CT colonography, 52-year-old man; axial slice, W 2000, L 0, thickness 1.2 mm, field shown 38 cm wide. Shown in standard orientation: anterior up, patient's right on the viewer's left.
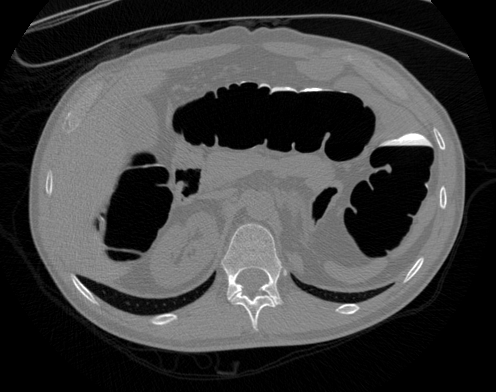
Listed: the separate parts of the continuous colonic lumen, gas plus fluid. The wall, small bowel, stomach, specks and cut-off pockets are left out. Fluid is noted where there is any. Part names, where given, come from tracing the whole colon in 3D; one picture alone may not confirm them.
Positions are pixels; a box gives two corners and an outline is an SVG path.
Position: prone (lying on the front), as the fluid layers on the front side.
Height: about 15 cm above the top of the iliac crests. The open lumen of the colon shows in 5 places.
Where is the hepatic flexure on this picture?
On the patient's right, x1=105 y1=167 x2=172 y2=251, 4.3 cm wide; on the patient's right, x1=108 y1=251 x2=138 y2=260, 0.6 cm wide; on the patient's right, x1=132 y1=154 x2=154 y2=165, 0.8 cm wide.
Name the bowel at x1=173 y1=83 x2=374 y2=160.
Transverse colon near the splenic flexure, 4.7 cm wide, under 5% fluid, tagged bright, near 710 HU, up to 5 mm deep, fluid at x1=271 y1=87 x2=322 y2=93.
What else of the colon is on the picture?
Descending colon, on the patient's left, outline M409 133L420 134L431 144L432 161L423 183L426 192L415 213L406 214L411 222L397 245L385 248L384 255L370 256L349 232L345 210L349 208L354 214L358 211L351 203L357 184L365 181L372 191L370 176L382 170L388 174L392 171L387 162L374 167L371 154L381 143Z, 3.9 cm wide, 10% of it is fluid, tagged bright, near 820 HU, up to 11 mm deep, fluid at x1=379 y1=133 x2=431 y2=147.
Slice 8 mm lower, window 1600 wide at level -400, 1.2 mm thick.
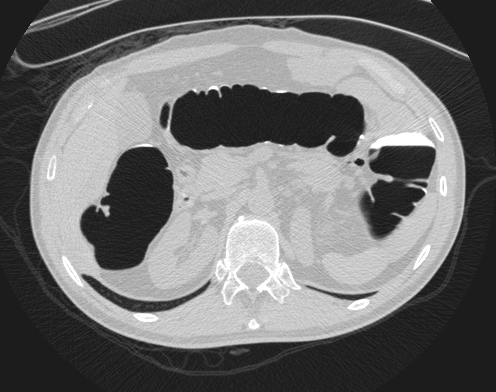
Colon lumen: 5 pieces.
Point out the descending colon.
On the patient's left, outline M379 180L387 183L404 182L405 187L420 189L424 193L418 200L411 202L413 207L406 215L396 211L390 213L400 219L391 230L382 236L376 235L373 231L368 211L364 209L362 203L366 193L370 201L375 202L372 187Z, 2.2 cm wide; on the patient's left, x1=370 y1=132 x2=434 y2=179, 3.5 cm wide, fluid fills about 30%, contrast-tagged, about 1260 HU, up to 13 mm deep, fluid at x1=371 y1=132 x2=432 y2=148.
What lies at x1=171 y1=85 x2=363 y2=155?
Transverse colon near the splenic flexure, 4.4 cm wide, gas-filled; some tagged residue lies along the wall.
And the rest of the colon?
Hepatic flexure, on the patient's right, outline M140 147L155 148L166 162L163 168L172 176L171 210L147 244L140 262L125 268H105L98 263L95 246L82 230V216L92 206L96 213L100 209L105 217L110 215V205L101 201L110 195L107 187L111 176L120 157Z, 4.8 cm wide.
Transverse colon, on the patient's right, x1=160 y1=105 x2=168 y2=126, 0.6 cm wide.
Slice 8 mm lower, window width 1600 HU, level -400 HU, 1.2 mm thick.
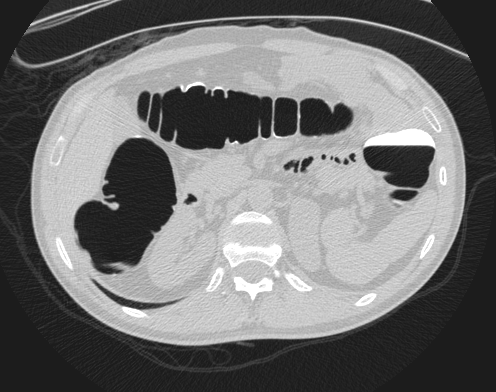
The open lumen of the colon shows in 7 places.
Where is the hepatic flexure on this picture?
On the patient's right, outline M129 139H145L165 153L176 199L166 221L158 230H150L152 238L138 261L102 263L119 270L106 273L97 269L90 252L81 245L75 218L88 202H100L113 211L119 208L117 201L105 199L116 195L104 194L103 187L109 183L105 177L116 151Z, 4.8 cm wide.
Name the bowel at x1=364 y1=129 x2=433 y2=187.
Descending colon, 3.6 cm wide, fluid fills about 30%, contrast-tagged, about 1180 HU, up to 15 mm deep, fluid at x1=365 y1=129 x2=433 y2=148.
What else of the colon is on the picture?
Transverse colon, on the patient's right, x1=138 y1=92 x2=149 y2=119, 0.8 cm wide.
Transverse colon, on the patient's right, x1=149 y1=86 x2=271 y2=148, 4.0 cm wide, gas, with bright residue at its wall.
Transverse colon, near the midline, x1=274 y1=98 x2=296 y2=135, 1.6 cm wide.
Transverse colon near the splenic flexure, on the patient's left, x1=300 y1=99 x2=351 y2=135, 2.4 cm wide.
Descending colon, on the patient's left, x1=392 y1=190 x2=416 y2=199, 0.7 cm wide.